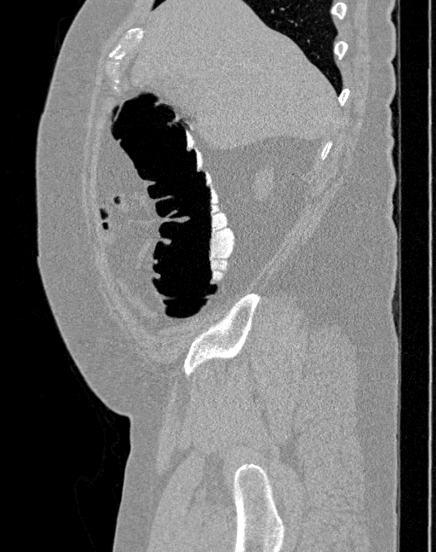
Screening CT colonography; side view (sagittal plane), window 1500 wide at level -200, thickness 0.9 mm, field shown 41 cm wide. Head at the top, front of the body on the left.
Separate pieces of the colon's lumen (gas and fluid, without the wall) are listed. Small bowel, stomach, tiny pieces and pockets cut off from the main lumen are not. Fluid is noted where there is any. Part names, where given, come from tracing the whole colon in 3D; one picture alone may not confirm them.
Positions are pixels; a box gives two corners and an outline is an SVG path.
The fluid lies against the back wall of the bowel, so the patient is supine (lying on the back).
The plane lies 12 cm right of the midline. Colon lumen: one piece.
Ascending colon near the cecum at outline M147 94L156 97L153 107L167 106L174 114L167 125L179 123L188 131L193 143L185 149L200 153L201 167L195 170L208 173L211 184L205 186L216 195L215 212L224 215L233 235L221 278L208 281L214 292L189 316L166 313L164 300L175 297L159 292L153 280L161 274L153 266L159 262L157 243L172 241L161 235V225L191 218L169 217L179 211L175 208L159 215L156 203L174 196H150L148 187L157 182L140 176L122 139L112 133L124 103Z: 5.4 cm wide, fluid fills about 15%, tagged bright, near 480 HU, up to 24 mm deep, fluid at x1=185 y1=131 x2=193 y2=147, x1=195 y1=151 x2=201 y2=168, x1=204 y1=172 x2=211 y2=185 and x1=208 y1=188 x2=233 y2=280.